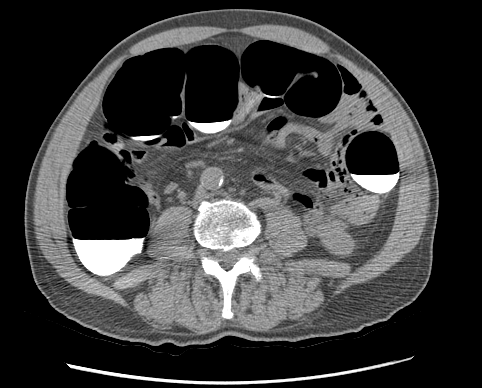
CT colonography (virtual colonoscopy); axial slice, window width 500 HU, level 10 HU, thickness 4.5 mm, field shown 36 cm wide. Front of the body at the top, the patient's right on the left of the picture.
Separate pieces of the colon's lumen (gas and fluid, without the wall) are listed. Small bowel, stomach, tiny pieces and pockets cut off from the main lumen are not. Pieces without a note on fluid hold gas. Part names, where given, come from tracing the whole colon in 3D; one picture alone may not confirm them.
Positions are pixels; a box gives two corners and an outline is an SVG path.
Patient supine (lying on the back): fluid settles along the back wall.
Height: about 2 cm above the top of the iliac crests. The open lumen of the colon shows in 5 places.
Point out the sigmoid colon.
On the patient's left, outline M262 41L331 64L340 82L334 106L323 114L309 115L294 111L286 103L288 93L300 81L320 77L317 68H298L278 94L266 93L261 83L249 84L244 76L243 56L250 46Z, 3.2 cm wide.
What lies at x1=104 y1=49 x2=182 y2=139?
Transverse colon, 3.9 cm wide, a little fluid, tagged bright, near 880 HU, up to 4 mm deep, fluid at x1=136 y1=135 x2=154 y2=139.
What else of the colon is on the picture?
Ascending colon, on the patient's right, x1=67 y1=148 x2=148 y2=274, 4.8 cm wide, about 25% fluid, tagged (1170 HU), up to 30 mm deep, fluid at x1=74 y1=235 x2=143 y2=274.
Transverse colon, near the midline, x1=186 y1=46 x2=237 y2=132, 3.2 cm wide, 10% of it is fluid, tagged (1240 HU), up to 11 mm deep, fluid at x1=190 y1=118 x2=229 y2=132.
Descending colon, on the patient's left, x1=347 y1=132 x2=398 y2=192, 3.6 cm wide, fluid fills about 30%, contrast-tagged, about 1130 HU, up to 16 mm deep, fluid at x1=352 y1=171 x2=398 y2=192.